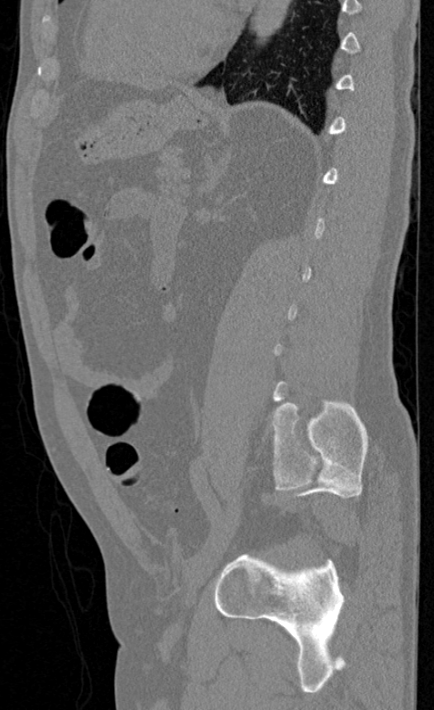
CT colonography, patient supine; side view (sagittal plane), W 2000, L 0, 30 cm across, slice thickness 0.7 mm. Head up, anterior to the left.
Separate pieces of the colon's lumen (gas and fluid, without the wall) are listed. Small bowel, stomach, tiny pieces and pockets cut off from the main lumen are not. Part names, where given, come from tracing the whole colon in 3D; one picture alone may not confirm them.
Positions are pixels; a box gives two corners and an outline is an SVG path.
The plane lies 4 cm left of the midline. Colon lumen: 3 pieces.
Colonic loop at x1=46 y1=200 x2=86 y2=256: 2.2 cm wide, no fluid. Colonic loop at x1=88 y1=385 x2=138 y2=435: 3.2 cm wide, no fluid. Colonic loop at x1=106 y1=443 x2=137 y2=473: 1.9 cm wide, gas-filled, no fluid.